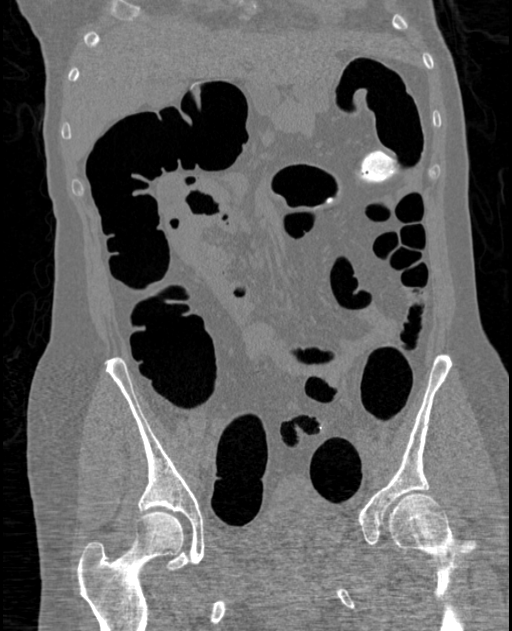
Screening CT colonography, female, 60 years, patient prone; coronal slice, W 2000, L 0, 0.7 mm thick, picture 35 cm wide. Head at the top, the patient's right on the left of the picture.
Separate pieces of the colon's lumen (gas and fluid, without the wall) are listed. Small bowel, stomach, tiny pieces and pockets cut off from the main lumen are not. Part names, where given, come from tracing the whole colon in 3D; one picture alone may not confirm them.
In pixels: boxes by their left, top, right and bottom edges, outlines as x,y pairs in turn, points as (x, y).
The open lumen of the colon shows in 7 places.
1. Transverse colon, on the patient's right: outline (212,82,231,84,242,93,247,139,225,168,204,169,197,162,193,168,184,168,178,158,176,168,166,170,161,166,161,173,153,179,130,174,147,184,133,189,131,195,149,195,156,202,155,229,166,240,168,263,161,278,143,287,129,286,111,272,109,260,120,253,108,249,107,241,115,233,103,231,86,173,88,157,95,143,129,115,150,112,161,121,160,111,173,107,191,126,193,121,182,110,182,100,189,92,200,112,201,87); 4.1 cm wide; gas only.
2. Ascending colon, on the patient's right: (l=130, t=287, r=215, b=407); 4.9 cm wide; gas only.
3. Sigmoid colon, near the midline: (l=212, t=415, r=266, b=525); 3.4 cm wide; no fluid.
4. Transverse colon, on the patient's left: (l=272, t=164, r=336, b=205); 2.7 cm wide; gas, with bright residue at its wall.
5. Sigmoid colon, on the patient's left: (l=310, t=439, r=361, b=502); 3.4 cm wide; gas only.
6. Splenic flexure running into the transverse colon, on the patient's left: outline (358,58,371,59,396,73,416,108,422,135,421,151,413,165,400,167,381,182,369,182,359,176,366,155,381,150,393,160,398,161,399,156,379,138,376,114,367,102,368,90,365,86,354,90,349,110,337,103,336,91,343,73); 2.9 cm wide; about 15% fluid, contrast-tagged, about 950 HU, fluid at (l=359, t=150, r=404, b=182).
7. Junction of the sigmoid and descending colon, on the patient's left: (l=361, t=348, r=411, b=419); 3.4 cm wide; no fluid.